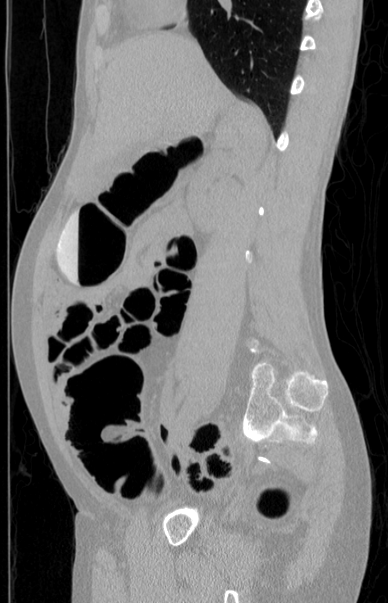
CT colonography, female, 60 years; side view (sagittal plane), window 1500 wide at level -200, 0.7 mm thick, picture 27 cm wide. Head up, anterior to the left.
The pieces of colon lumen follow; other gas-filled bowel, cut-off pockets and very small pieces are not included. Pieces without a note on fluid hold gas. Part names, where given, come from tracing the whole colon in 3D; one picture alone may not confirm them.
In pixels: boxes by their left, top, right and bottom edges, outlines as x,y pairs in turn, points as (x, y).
The fluid lies against the anterior wall of the bowel, so the patient is prone (lying on the front).
The plane lies 4 cm right of the midline. Colon lumen: 4 pieces.
1. Colonic loop: (l=55, t=204, r=124, b=285); 4.6 cm wide; about 35% fluid, tagged bright, near 290 HU, up to 19 mm deep, fluid at (l=55, t=208, r=81, b=285).
2. Colonic loop: outline (110,356,129,358,142,375,140,390,135,395,139,419,108,423,99,433,103,444,121,444,134,437,146,441,153,472,133,497,122,495,127,473,113,482,112,492,107,491,86,468,81,458,83,449,67,438,75,401,65,390,68,380); 4.2 cm wide.
3. Colonic loop: outline (196,139,200,141,201,151,177,168,170,186,129,224,102,204,99,196,110,192,120,175,133,175,133,166,142,157,154,152,166,157,169,148,175,149,181,143); 2.8 cm wide.
4. Rectum: (l=259, t=490, r=286, b=516); 1.6 cm wide.